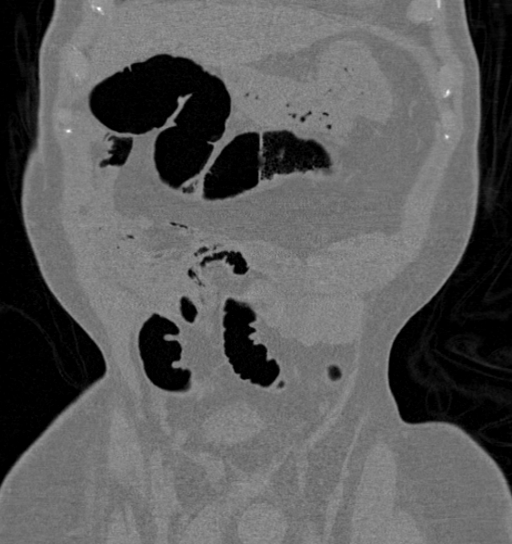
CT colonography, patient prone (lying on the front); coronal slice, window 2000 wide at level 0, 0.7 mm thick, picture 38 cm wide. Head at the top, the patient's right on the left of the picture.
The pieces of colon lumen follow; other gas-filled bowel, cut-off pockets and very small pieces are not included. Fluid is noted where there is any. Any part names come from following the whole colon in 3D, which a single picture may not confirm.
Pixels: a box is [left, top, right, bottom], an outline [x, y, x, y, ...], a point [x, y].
The open lumen of the colon shows in 6 places.
| Part | Side | Place | Width |
| --- | --- | --- | --- |
| transverse colon running into the hepatic flexure | on the patient's right | outline [164, 54, 200, 66, 204, 73, 221, 81, 229, 97, 222, 133, 217, 139, 206, 141, 212, 146, 206, 161, 197, 173, 176, 187, 160, 175, 155, 160, 156, 141, 162, 131, 177, 125, 175, 119, 191, 92, 176, 98, 176, 108, 162, 125, 142, 133, 110, 128, 93, 113, 90, 104, 93, 90, 103, 81, 122, 73, 126, 67, 131, 72, 135, 63] | 4.5 cm |
| sigmoid colon | on the patient's right | outline [153, 315, 172, 322, 178, 330, 176, 333, 166, 332, 162, 338, 179, 344, 179, 358, 174, 359, 170, 366, 173, 369, 188, 371, 189, 376, 182, 389, 159, 387, 147, 375, 139, 337, 145, 322] | 2.3 cm |
| sigmoid colon | on the patient's right | [181, 298, 196, 321] | 1.0 cm |
| transverse colon | near the midline | [204, 132, 259, 198] | 3.2 cm |
| sigmoid colon | near the midline | outline [228, 300, 250, 309, 254, 319, 247, 325, 254, 330, 247, 338, 253, 345, 264, 346, 265, 361, 273, 359, 278, 368, 274, 379, 264, 386, 236, 373, 229, 361, 230, 357, 226, 354, 224, 318, 228, 312, 225, 310] | 2.4 cm |
| transverse colon | near the midline | outline [283, 131, 288, 132, 297, 140, 312, 141, 317, 144, 325, 153, 326, 158, 324, 160, 327, 160, 328, 165, 315, 166, 312, 164, 311, 168, 303, 167, 301, 169, 294, 166, 290, 172, 287, 172, 284, 167, 279, 169, 279, 173, 276, 168, 274, 171, 272, 169, 271, 173, 266, 176, 267, 174, 262, 172, 266, 171, 264, 168, 266, 156, 263, 154, 268, 150, 264, 146, 266, 141, 263, 137, 268, 132, 270, 134, 267, 136, 270, 137, 274, 132, 277, 135] | 2.5 cm |